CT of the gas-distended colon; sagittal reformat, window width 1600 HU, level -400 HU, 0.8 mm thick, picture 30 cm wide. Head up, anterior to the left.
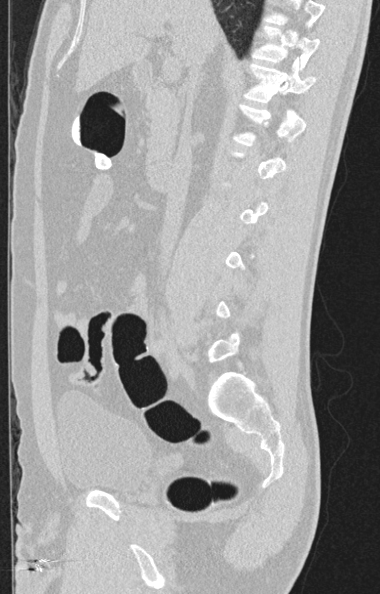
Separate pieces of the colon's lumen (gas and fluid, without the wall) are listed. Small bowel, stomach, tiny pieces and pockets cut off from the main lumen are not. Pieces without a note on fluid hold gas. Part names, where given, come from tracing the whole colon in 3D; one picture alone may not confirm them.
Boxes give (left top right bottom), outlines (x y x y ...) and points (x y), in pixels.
Position: prone (lying on the front), as the fluid layers on the anterior side.
The plane lies 2 cm right of the midline. Colon lumen: 4 pieces.
1. Transverse colon: (72 92 124 157); 3.4 cm wide; fluid fills about 10%, contrast-tagged, about 840 HU, up to 9 mm deep, fluid at (72 117 82 144).
2. Sigmoid colon: outline (125 314 138 316 145 324 142 340 145 350 133 359 151 356 166 382 163 395 142 407 136 406 129 396 113 352 113 326 118 316); 3.1 cm wide.
3. Sigmoid colon near the rectum: outline (167 400 173 401 199 422 199 428 195 433 197 435 203 431 206 432 208 436 205 440 196 441 195 433 185 439 171 441 163 438 151 428 145 413); 2.8 cm wide.
4. Rectum: (168 477 235 510); 2.5 cm wide.